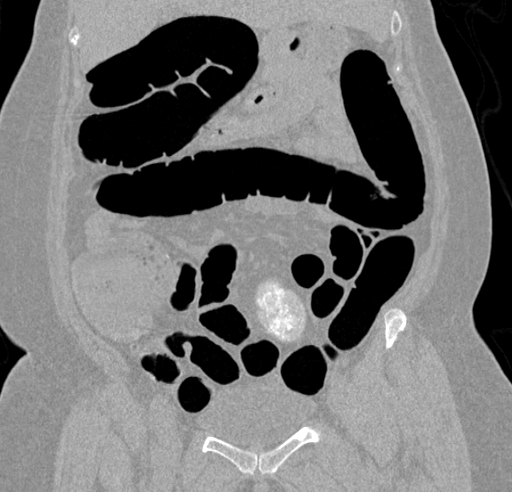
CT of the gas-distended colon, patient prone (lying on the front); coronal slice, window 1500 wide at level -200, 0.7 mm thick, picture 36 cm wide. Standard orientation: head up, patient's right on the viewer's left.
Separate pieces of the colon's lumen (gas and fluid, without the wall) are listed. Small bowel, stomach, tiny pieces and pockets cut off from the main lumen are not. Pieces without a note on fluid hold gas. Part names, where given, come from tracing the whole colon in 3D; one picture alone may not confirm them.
Pixels: a box is [left, top, right, bottom], an outline [x, y, x, y, ...], a point [x, y].
The open lumen of the colon shows in 6 places.
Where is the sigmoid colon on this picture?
Near the midline, [255, 281, 307, 342], 2.9 cm wide, filled with fluid, contrast-tagged, about 290 HU; on the patient's left, [281, 345, 326, 394], 2.9 cm wide.
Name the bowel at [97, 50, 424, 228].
Transverse colon near the splenic flexure, 3.8 cm wide.
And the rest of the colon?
Cecum, on the patient's right, [69, 228, 173, 342], 5.6 cm wide, filled with fluid, untagged (40 HU).
Transverse colon, on the patient's right, outline [191, 15, 235, 19, 250, 28, 257, 43, 250, 78, 174, 153, 163, 150, 135, 166, 122, 160, 108, 164, 106, 157, 90, 160, 79, 144, 89, 116, 117, 112, 160, 91, 176, 98, 174, 89, 181, 84, 193, 84, 210, 98, 199, 75, 210, 66, 233, 73, 206, 56, 187, 75, 175, 68, 172, 82, 159, 87, 148, 82, 150, 90, 128, 103, 93, 103, 94, 84, 86, 76, 93, 68], 4.0 cm wide.
Junction of the sigmoid and descending colon, on the patient's left, outline [390, 237, 411, 240, 410, 268, 402, 284, 379, 306, 360, 340, 347, 349, 340, 349, 330, 340, 331, 323, 352, 288, 357, 287, 355, 281, 372, 249, 379, 241], 3.0 cm wide.